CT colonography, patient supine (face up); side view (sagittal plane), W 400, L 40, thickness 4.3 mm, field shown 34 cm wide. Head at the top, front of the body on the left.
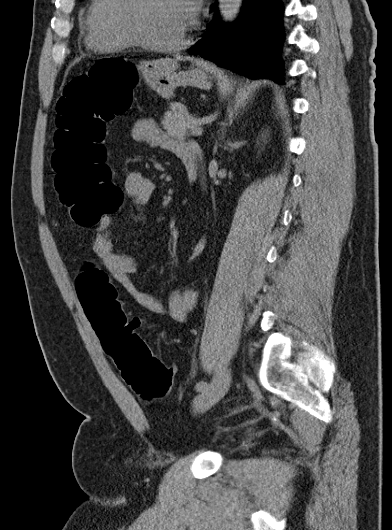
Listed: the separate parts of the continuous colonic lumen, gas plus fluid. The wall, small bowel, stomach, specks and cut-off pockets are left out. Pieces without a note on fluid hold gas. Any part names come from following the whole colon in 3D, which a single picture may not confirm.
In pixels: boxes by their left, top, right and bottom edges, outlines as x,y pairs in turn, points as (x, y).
The plane lies 4 cm left of the midline. The open lumen of the colon shows in 2 places.
1. Transverse colon near the splenic flexure: outline (106,59,130,64,135,74,123,111,109,119,91,113,103,123,103,135,91,143,104,150,103,161,92,164,109,171,108,179,96,183,110,183,122,198,96,221,81,221,71,213,80,201,63,202,65,191,56,187,57,175,72,173,52,164,55,151,71,150,56,147,56,133,72,131,57,125,58,117,65,117,57,105,68,98,68,84,90,79,91,69); 3.7 cm wide.
2. Sigmoid colon: outline (94,269,105,275,105,282,115,291,113,300,125,319,119,327,125,328,137,319,138,324,126,336,135,335,149,351,151,361,158,361,167,372,171,369,170,384,163,393,139,393,124,378,111,353,105,350,77,291,81,274); 2.9 cm wide.